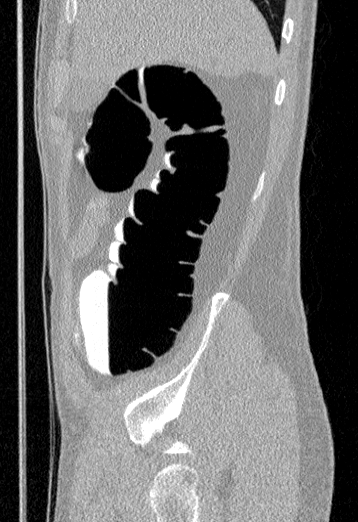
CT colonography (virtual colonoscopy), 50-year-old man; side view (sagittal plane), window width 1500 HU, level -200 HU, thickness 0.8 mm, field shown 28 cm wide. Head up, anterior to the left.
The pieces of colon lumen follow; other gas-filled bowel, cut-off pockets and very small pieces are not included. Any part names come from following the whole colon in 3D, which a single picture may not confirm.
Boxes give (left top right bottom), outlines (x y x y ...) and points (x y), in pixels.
Position: prone (lying on the front), as the fluid layers on the front side.
The plane lies 11 cm right of the midline. Colon lumen: 4 pieces.
1. Transverse colon: (78 88 151 191); 4.5 cm wide; under 5% fluid, tagged (360 HU), up to 9 mm deep, fluid at (78 148 89 163).
2. Stretch from the ascending colon to the cecum: outline (220 129 228 159 224 186 214 194 216 211 209 223 198 220 205 226 202 233 185 230 200 240 197 258 177 261 193 266 187 275 191 293 176 293 191 297 189 313 179 330 168 329 175 334 164 352 140 349 152 357 149 365 100 372 86 356 82 281 109 272 109 248 120 220 143 224 135 215 135 193 158 194 151 187 156 173 176 171 164 160 175 153 166 149 167 140); 6.5 cm wide; about 15% fluid, contrast-tagged, about 750 HU, fluid at (164 154 173 167), (151 171 161 189) and outline (120 220 124 220 123 237 126 243 121 243 119 248 122 264 116 270 117 280 109 281 111 373 107 374 93 367 87 359 79 296 82 281 87 275 109 272 108 264 112 262 109 248 117 240 115 227).
3. Transverse colon near the hepatic flexure: outline (133 70 136 71 136 86 140 101 133 99 116 84 116 82 120 78 129 71); 1.4 cm wide; gas-filled; some tagged residue lies along the wall.
4. Hepatic flexure: (144 66 223 130); 3.9 cm wide; gas-filled; some tagged residue lies along the wall.